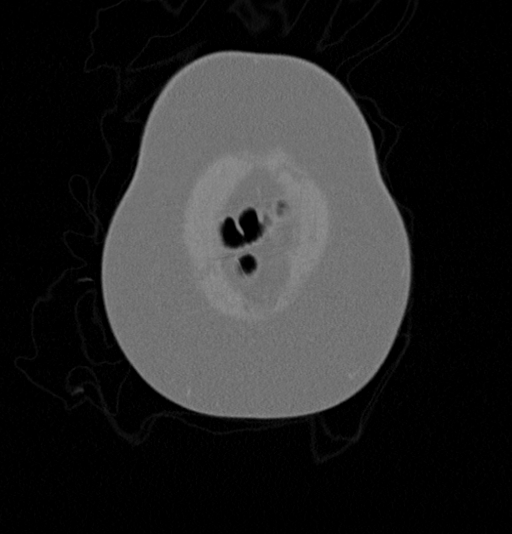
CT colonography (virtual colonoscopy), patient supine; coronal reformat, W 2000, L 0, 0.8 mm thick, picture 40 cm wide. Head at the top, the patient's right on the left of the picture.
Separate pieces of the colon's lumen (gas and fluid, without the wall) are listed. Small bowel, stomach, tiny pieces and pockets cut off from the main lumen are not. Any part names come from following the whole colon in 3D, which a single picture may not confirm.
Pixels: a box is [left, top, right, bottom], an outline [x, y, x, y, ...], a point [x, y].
Colon lumen: one piece.
1. Transverse colon, near the midline: outline [249, 210, 254, 211, 260, 232, 254, 239, 250, 241, 244, 241, 236, 246, 227, 244, 222, 232, 225, 220, 230, 218, 233, 221, 235, 229, 243, 237, 245, 233, 240, 224, 240, 218]; 1.4 cm wide; filled with gas.